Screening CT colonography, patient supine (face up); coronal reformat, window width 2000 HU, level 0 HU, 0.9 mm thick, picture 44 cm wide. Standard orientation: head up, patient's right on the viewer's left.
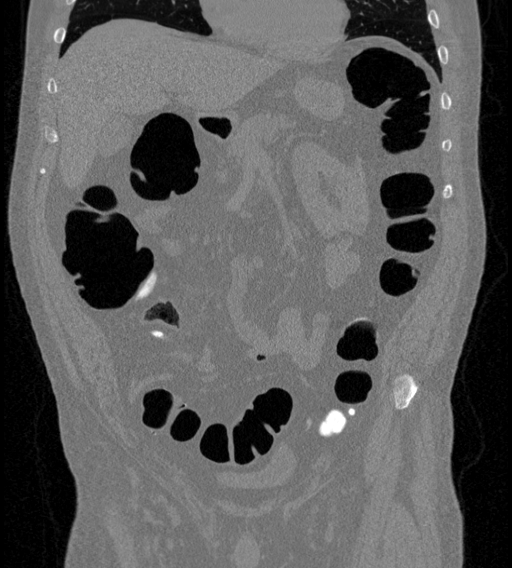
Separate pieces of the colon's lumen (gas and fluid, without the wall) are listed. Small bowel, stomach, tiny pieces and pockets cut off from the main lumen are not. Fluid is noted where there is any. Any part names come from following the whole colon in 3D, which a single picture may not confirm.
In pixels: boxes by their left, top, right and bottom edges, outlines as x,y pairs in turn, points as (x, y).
Colon lumen: 14 pieces.
1. Colonic loop, on the patient's right: (l=63, t=210, r=152, b=307); 5.3 cm wide; gas, with bright residue at its wall.
2. Colonic loop, on the patient's right: (l=84, t=186, r=115, b=209); 2.0 cm wide.
3. Colonic loop, on the patient's right: (l=131, t=114, r=199, b=199); 5.1 cm wide.
4. Colonic loop, on the patient's right: (l=143, t=390, r=171, b=426); 2.2 cm wide.
5. Colonic loop, on the patient's right: (l=171, t=410, r=199, b=440); 2.0 cm wide.
6. Colonic loop, on the patient's right: (l=200, t=424, r=228, b=462); 2.2 cm wide.
7. Colonic loop, near the midline: outline (272,388,282,389,289,395,289,416,284,424,278,426,278,431,263,421,263,427,272,437,268,450,261,453,251,443,253,457,241,464,235,460,234,427,240,425,247,410,254,409,255,399); 2.8 cm wide.
8. Colonic loop, on the patient's left: (l=320, t=410, r=346, b=436); 1.7 cm wide; filled with fluid, tagged bright, near 1060 HU.
9. Colonic loop, on the patient's left: (l=335, t=372, r=370, b=402); 2.5 cm wide.
10. Colonic loop, on the patient's left: (l=337, t=325, r=377, b=359); 2.6 cm wide.
11. Colonic loop, on the patient's left: outline (369,48,382,48,406,58,423,72,429,84,416,97,428,94,427,111,422,113,428,116,428,121,426,127,417,130,424,135,413,148,392,152,383,145,382,139,387,134,382,123,392,118,386,114,400,97,389,96,371,107,354,96,347,69,353,58); 4.5 cm wide.
12. Colonic loop, on the patient's left: (l=380, t=259, r=416, b=294); 2.6 cm wide.
13. Colonic loop, on the patient's left: (l=381, t=173, r=433, b=217); 3.5 cm wide.
14. Colonic loop, on the patient's left: (l=387, t=219, r=434, b=251); 2.4 cm wide.